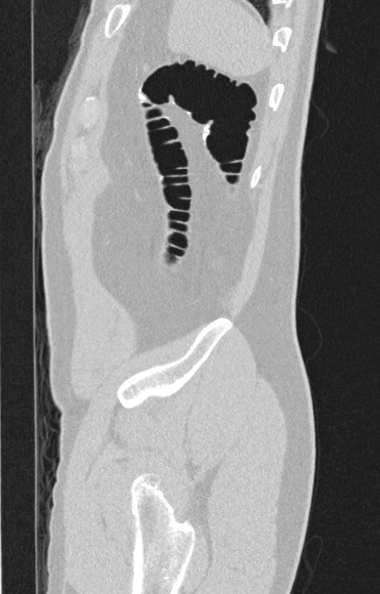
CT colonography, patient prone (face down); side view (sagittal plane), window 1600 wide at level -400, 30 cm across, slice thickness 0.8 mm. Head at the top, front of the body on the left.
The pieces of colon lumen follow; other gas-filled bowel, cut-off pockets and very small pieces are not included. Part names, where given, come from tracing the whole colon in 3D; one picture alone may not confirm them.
Boxes give (left top right bottom), outlines (x y x y ...) and points (x y), in pixels.
The plane lies 12 cm left of the midline. The open lumen of the colon shows in 8 places.
1. Descending colon running into the splenic flexure: outline (188 60 196 68 201 65 206 71 213 70 213 78 220 74 231 83 235 81 237 87 246 84 255 96 250 109 254 118 244 132 247 139 243 156 227 162 240 163 237 172 223 170 203 139 204 128 212 125 213 119 201 123 171 93 167 101 158 103 142 90 157 70 175 63 181 66); 3.3 cm wide; a little fluid, contrast-tagged, about 550 HU, up to 7 mm deep, fluid at (203 125 211 140).
2. Transverse colon near the splenic flexure: (147 110 160 117); 0.6 cm wide; filled with gas.
3. Transverse colon near the splenic flexure: outline (161 119 165 119 168 124 158 127 158 130 172 127 177 134 176 137 167 139 162 143 180 143 179 149 183 152 186 165 175 168 177 170 186 169 185 173 164 175 161 173 158 163 154 158 149 134 150 130 147 124); 2.0 cm wide; gas-filled, no fluid.
4. Transverse colon: (163 177 190 209); 1.2 cm wide; gas-filled, no fluid.
5. Transverse colon: (168 247 183 257); 0.6 cm wide; no fluid.
6. Transverse colon: (169 211 188 220); 0.7 cm wide; filled with gas.
7. Transverse colon: (169 232 186 247); 0.9 cm wide; gas only.
8. Transverse colon: (170 222 185 230); 0.5 cm wide; gas-filled, no fluid.